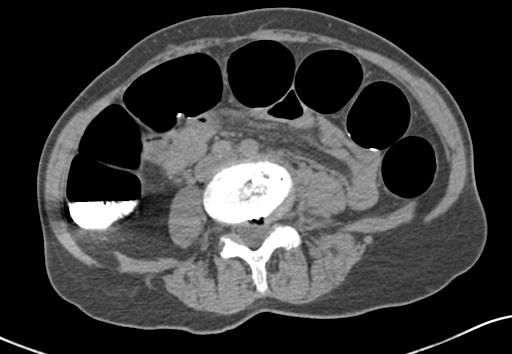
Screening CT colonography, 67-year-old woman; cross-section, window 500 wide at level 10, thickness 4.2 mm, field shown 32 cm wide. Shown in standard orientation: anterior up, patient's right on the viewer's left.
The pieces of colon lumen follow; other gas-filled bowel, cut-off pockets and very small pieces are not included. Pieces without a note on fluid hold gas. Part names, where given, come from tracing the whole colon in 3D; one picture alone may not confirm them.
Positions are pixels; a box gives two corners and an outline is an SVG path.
Patient supine (lying on the back): fluid settles along the posterior wall.
Level: at the top of the iliac crests. Colon lumen: 7 pieces.
1. Ascending colon near the right colic (hepatic) flexure, on the patient's right: x1=68 y1=156 x2=138 y2=227; 3.2 cm wide; fluid fills about 40%, tagged (2160 HU), up to 19 mm deep, fluid at x1=76 y1=197 x2=137 y2=227.
2. Cecum-ascending junction, on the patient's right: x1=80 y1=106 x2=139 y2=165; 3.0 cm wide.
3. Transverse colon, on the patient's right: x1=125 y1=55 x2=220 y2=129; 3.5 cm wide.
4. Transverse colon, near the midline: x1=229 y1=41 x2=291 y2=105; 3.8 cm wide.
5. Transverse colon, on the patient's left: x1=296 y1=51 x2=360 y2=112; 3.6 cm wide.
6. Transverse colon, on the patient's left: x1=348 y1=83 x2=408 y2=150; 3.4 cm wide.
7. Descending colon near the sigmoid colon, on the patient's left: x1=383 y1=138 x2=434 y2=195; 3.1 cm wide.